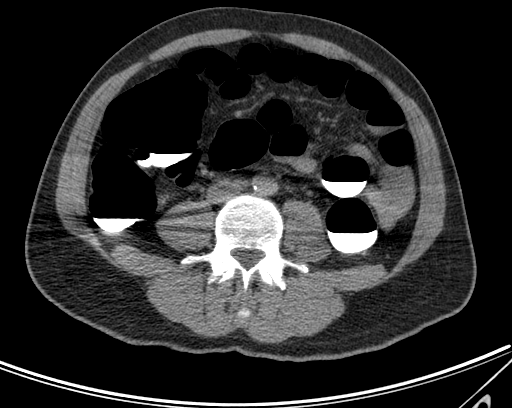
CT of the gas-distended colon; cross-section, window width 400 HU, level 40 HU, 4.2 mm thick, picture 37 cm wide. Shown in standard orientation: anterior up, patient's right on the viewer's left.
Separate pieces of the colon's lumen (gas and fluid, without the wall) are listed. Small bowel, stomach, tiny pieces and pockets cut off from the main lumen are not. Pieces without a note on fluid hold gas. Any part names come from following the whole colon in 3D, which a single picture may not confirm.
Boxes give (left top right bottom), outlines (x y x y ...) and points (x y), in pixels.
Patient supine: fluid settles along the posterior wall.
The slice lies about 1 cm above the iliac crests. Colon lumen: 5 pieces.
1. Loop of colon, on the patient's right: (91 158 153 231); 3.4 cm wide; about 20% fluid, tagged (1380 HU), up to 14 mm deep, fluid at (94 212 144 231).
2. Loop of colon, on the patient's right: (104 70 205 166); 5.1 cm wide; about 10% fluid, tagged bright, near 1100 HU, up to 12 mm deep, fluid at (138 150 190 166).
3. Loop of colon, near the midline: (211 120 266 168); 3.2 cm wide.
4. Loop of colon, on the patient's left: (323 157 367 196); 2.5 cm wide; fluid fills about 45%, tagged (1030 HU), up to 14 mm deep, fluid at (323 177 365 196).
5. Loop of colon, on the patient's left: (328 200 375 252); 3.3 cm wide; fluid fills about 45%, contrast-tagged, about 960 HU, up to 18 mm deep, fluid at (329 228 375 252).